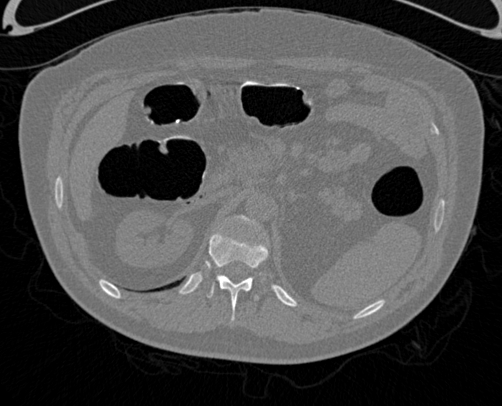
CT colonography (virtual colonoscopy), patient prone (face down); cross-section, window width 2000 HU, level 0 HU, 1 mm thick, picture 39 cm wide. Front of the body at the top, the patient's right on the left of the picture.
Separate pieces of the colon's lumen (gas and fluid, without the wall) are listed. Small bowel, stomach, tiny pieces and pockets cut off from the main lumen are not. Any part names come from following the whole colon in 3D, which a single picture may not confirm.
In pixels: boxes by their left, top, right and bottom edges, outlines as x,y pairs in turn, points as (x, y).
The slice lies about 12 cm above the iliac crests. The open lumen of the colon shows in 4 places.
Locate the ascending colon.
On the patient's right, (l=99, t=135, r=205, b=199), 3.7 cm wide, a little fluid, tagged (370 HU), up to 5 mm deep, fluid at (l=168, t=135, r=188, b=140).
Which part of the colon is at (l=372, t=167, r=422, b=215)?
Descending colon, 3.5 cm wide, gas-filled, no fluid.
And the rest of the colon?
Hepatic flexure, on the patient's right, (l=144, t=82, r=198, b=124), 2.7 cm wide, gas-filled; some tagged residue lies along the wall.
Transverse colon, near the midline, (l=242, t=81, r=309, b=125), 3.2 cm wide, fluid fills about 10%, contrast-tagged, about 590 HU, up to 5 mm deep, fluid at (l=242, t=81, r=265, b=87) and (l=268, t=83, r=290, b=87).